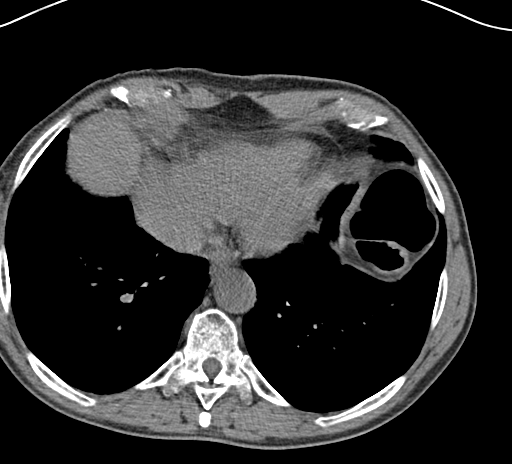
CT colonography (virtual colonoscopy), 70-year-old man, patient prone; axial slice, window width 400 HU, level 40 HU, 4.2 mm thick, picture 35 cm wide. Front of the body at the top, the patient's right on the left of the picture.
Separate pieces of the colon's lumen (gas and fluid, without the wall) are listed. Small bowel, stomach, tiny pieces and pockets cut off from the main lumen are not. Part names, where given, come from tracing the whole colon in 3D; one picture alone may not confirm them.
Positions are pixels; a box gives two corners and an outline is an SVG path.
Height: about 20 cm above the iliac crests. Colon lumen: 2 pieces.
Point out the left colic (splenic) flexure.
On the patient's left, outline M395 172H403L417 182L424 207L433 221L432 233L428 238L420 237L417 243L421 246L415 250L394 238L358 237L352 231L357 214L368 213L363 204L372 187L385 175Z, 4.0 cm wide, no fluid; on the patient's left, outline M358 242L381 244L391 251H396V254L401 259V263L390 268L383 267L373 260L365 257L360 252Z, 1.3 cm wide, no fluid.
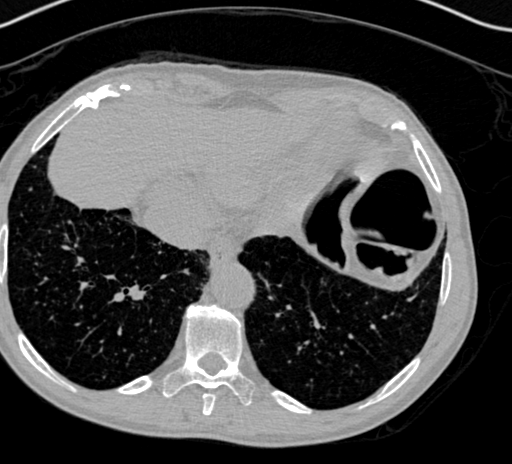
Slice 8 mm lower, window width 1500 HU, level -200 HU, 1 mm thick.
The open lumen of the colon shows in 2 places.
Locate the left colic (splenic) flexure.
On the patient's left, x1=351 y1=170 x2=435 y2=249, 4.1 cm wide, no fluid; descending colon running into the left colic (splenic) flexure, on the patient's left, outline M360 243L381 248L386 252L391 251L397 257H406L409 255L404 259L406 269L401 272L388 274L384 271V267L382 265H377L372 268L368 267L360 260L357 253V245Z, 1.4 cm wide, gas only.
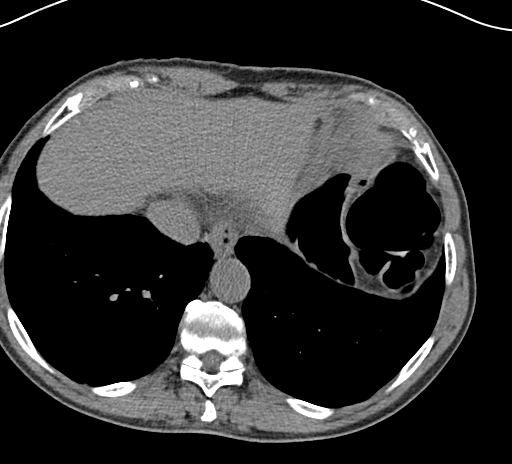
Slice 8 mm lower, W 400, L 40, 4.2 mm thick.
Colon lumen: 4 pieces.
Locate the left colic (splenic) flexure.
On the patient's left, x1=347 y1=189 x2=438 y2=249, 4.0 cm wide, no fluid; descending colon running into the left colic (splenic) flexure, on the patient's left, outline M368 252L382 253L389 257L384 261L377 271L373 272L368 270L362 259L363 254Z, 1.2 cm wide, no fluid; left colic (splenic) flexure running into the transverse colon, on the patient's left, x1=379 y1=165 x2=420 y2=183, 1.2 cm wide, filled with gas.
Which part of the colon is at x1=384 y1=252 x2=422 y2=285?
Descending colon near the left colic (splenic) flexure, 1.4 cm wide, no fluid.